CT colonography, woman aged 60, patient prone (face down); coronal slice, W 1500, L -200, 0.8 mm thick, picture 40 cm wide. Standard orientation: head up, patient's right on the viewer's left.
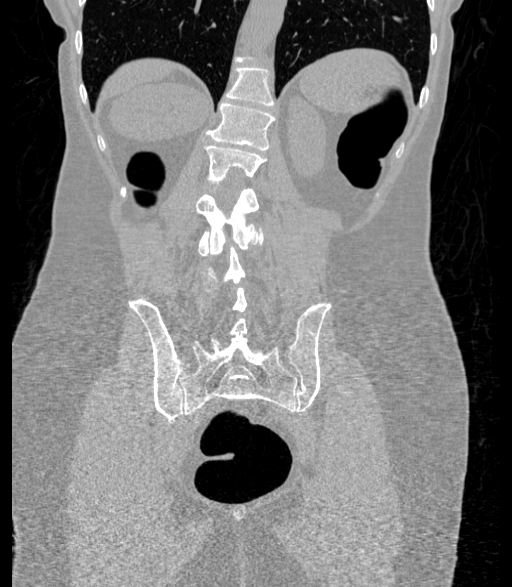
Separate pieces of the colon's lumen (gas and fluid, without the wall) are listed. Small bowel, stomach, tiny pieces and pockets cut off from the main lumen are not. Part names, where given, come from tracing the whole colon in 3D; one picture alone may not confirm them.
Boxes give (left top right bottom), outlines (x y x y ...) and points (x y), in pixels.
The open lumen of the colon shows in 3 places.
1. Right colic (hepatic) flexure running into the ascending colon, on the patient's right: (127 153 164 206); 2.7 cm wide; no fluid.
2. Rectum near the sigmoid colon, near the midline: (195 412 291 503); 4.4 cm wide; gas-filled, no fluid.
3. Descending colon, on the patient's left: outline (397 91 406 109 402 131 386 154 377 159 380 169 374 184 369 187 354 185 339 167 337 146 340 136 353 117 372 109); 3.7 cm wide; gas only.